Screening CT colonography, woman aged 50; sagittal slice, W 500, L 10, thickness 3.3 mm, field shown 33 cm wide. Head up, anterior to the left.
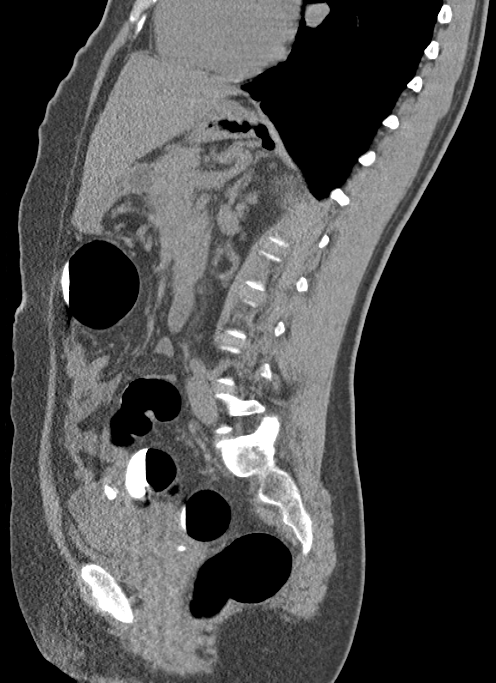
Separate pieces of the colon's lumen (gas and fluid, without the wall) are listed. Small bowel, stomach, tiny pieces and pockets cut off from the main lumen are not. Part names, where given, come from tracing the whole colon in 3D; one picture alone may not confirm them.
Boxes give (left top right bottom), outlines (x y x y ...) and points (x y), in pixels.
The fluid lies against the front wall of the bowel, so the patient is prone (lying on the front).
The plane lies 3 cm left of the midline. 5 separate pieces of colon lumen.
| Part | Place | Width | Content |
| --- | --- | --- | --- |
| transverse colon | (62 242 137 326) | 4.9 cm | about 5% fluid, tagged (920 HU), up to 7 mm deep, fluid at (62 265 71 302) |
| sigmoid colon | outline (138 380 167 383 175 389 178 408 172 417 159 418 150 406 146 406 141 414 147 419 148 428 140 434 130 430 126 434 129 439 120 442 115 436 113 419 123 409 125 392 132 382) | 1.9 cm | gas only |
| sigmoid colon | (126 449 174 489) | 2.2 cm | 40% of it is fluid, tagged (900 HU), up to 15 mm deep, fluid at (126 449 148 483) |
| sigmoid colon | (181 491 228 539) | 2.9 cm | fluid fills about 5%, contrast-tagged, about 380 HU, up to 5 mm deep, fluid at (181 508 188 527) |
| rectum | outline (252 534 274 538 288 552 286 578 270 595 258 601 241 601 228 595 214 610 197 613 194 603 201 570 236 540) | 4.2 cm | no fluid |